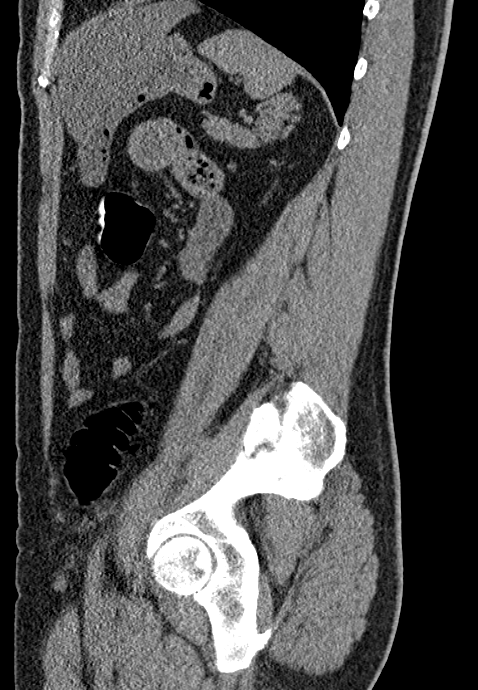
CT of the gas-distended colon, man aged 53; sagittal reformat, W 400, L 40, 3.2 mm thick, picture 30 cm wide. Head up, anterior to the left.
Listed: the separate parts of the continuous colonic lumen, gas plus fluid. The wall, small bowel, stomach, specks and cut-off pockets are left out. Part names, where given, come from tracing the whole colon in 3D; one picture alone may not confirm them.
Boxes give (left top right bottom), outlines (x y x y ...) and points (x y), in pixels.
Position: prone (lying on the front), as the fluid layers on the anterior side.
The plane lies 5 cm left of the midline. Colon lumen: 2 pieces.
| Part | Place | Width | Content |
| --- | --- | --- | --- |
| sigmoid colon near the descending colon | outline (114 410 120 412 133 428 127 431 115 421 112 422 112 428 124 436 126 446 122 448 114 441 110 442 109 445 118 457 116 463 108 459 105 463 112 477 95 497 87 498 75 492 66 473 67 465 75 464 75 460 69 458 70 450 81 446 78 441 74 443 73 439 78 432 91 430 91 420) | 2.3 cm | gas only |
| transverse colon | (98 194 153 262) | 3.0 cm | fluid fills about 10%, contrast-tagged, about 300 HU, up to 6 mm deep, fluid at (98 202 107 242) |